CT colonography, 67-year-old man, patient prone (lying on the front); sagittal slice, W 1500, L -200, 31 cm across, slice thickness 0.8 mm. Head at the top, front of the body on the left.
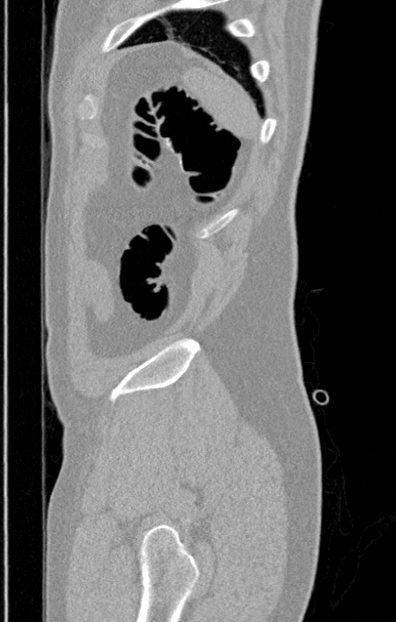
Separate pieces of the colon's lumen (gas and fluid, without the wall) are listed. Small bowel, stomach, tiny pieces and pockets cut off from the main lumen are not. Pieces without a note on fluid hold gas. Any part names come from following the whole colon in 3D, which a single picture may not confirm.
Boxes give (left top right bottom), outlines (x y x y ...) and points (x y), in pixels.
The plane lies 14 cm left of the midline. 6 separate pieces of colon lumen.
Descending colon at outline (151 225 160 227 171 247 161 261 154 262 159 274 145 279 148 285 155 284 152 292 157 293 164 286 167 294 166 303 159 315 147 319 141 317 133 303 125 299 120 275 121 258 125 250 131 248 130 242 136 236 148 241 149 238 143 231): 2.6 cm wide. Transverse colon near the left colic (splenic) flexure at (133 168 148 184): 1.1 cm wide. Transverse colon near the left colic (splenic) flexure at outline (137 134 158 142 159 151 153 159 151 159 136 148 134 137): 1.4 cm wide. Left colic (splenic) flexure at (135 122 156 136): 0.5 cm wide. Left colic (splenic) flexure at (136 98 154 123): 0.9 cm wide. Descending colon running into the left colic (splenic) flexure at outline (172 87 196 101 191 109 200 108 210 116 212 120 208 124 215 125 216 132 223 129 239 141 230 174 221 189 195 191 190 177 202 173 186 170 182 153 174 149 169 136 161 134 166 116 157 116 162 101 154 106 152 94): 3.5 cm wide.